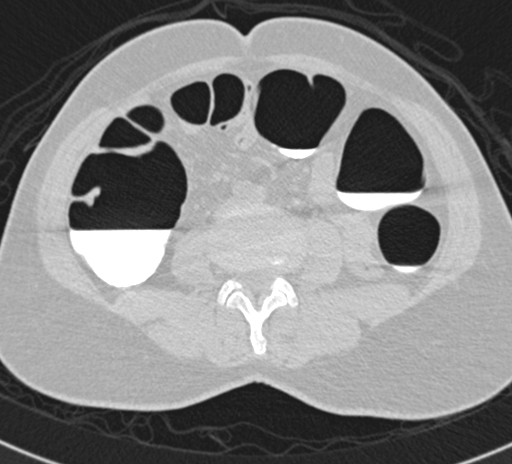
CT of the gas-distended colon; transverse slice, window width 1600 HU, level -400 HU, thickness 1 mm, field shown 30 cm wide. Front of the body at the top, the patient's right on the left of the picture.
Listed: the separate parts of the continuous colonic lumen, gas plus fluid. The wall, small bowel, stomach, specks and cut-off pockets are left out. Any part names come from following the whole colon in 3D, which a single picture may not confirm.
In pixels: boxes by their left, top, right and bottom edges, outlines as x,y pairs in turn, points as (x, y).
Patient supine: fluid settles along the back wall.
Height: about 2 cm above the top of the iliac crests. The open lumen of the colon shows in 6 places.
1. Stretch from the ascending colon to the cecum, on the patient's right: (l=69, t=142, r=186, b=286); 5.0 cm wide; 35% of it is fluid, tagged (880 HU), up to 35 mm deep, fluid at (l=71, t=227, r=170, b=286).
2. Cecum, on the patient's right: outline (117,118,123,119,149,139,144,143,131,146,101,146,100,143,105,131); 1.6 cm wide; gas-filled, no fluid.
3. Cecum, on the patient's right: (l=128, t=106, r=162, b=131); 1.3 cm wide; filled with gas.
4. Transverse colon, near the midline: (l=255, t=70, r=344, b=157); 4.0 cm wide; fluid fills about 5%, contrast-tagged, about 1060 HU, up to 8 mm deep, fluid at (l=277, t=145, r=315, b=157).
5. Transverse colon, on the patient's left: (l=337, t=109, r=422, b=210); 4.6 cm wide; 15% of it is fluid, tagged bright, near 820 HU, up to 13 mm deep, fluid at (l=337, t=189, r=420, b=210).
6. Descending colon, on the patient's left: (l=379, t=206, r=439, b=272); 3.4 cm wide; fluid fills about 5%, contrast-tagged, about 440 HU, up to 6 mm deep, fluid at (l=392, t=263, r=419, b=272).